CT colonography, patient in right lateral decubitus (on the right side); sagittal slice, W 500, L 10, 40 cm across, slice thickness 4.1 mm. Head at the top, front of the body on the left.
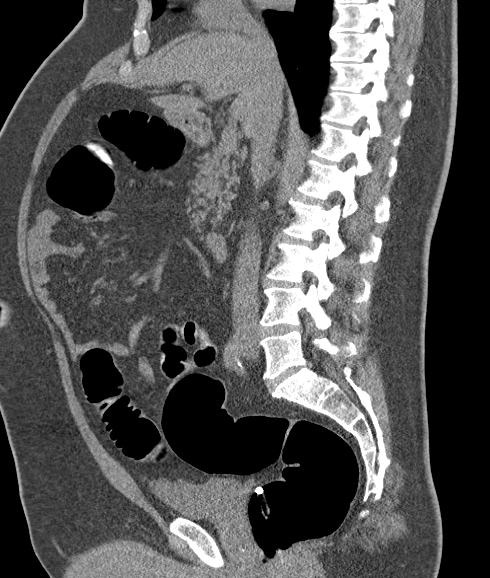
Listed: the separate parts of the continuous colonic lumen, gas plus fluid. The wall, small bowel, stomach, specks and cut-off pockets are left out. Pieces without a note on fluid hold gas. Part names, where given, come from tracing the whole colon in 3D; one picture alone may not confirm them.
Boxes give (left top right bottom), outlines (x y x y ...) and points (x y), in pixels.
The plane lies 1 cm right of the midline. Colon lumen: 7 pieces.
1. Transverse colon: (48 146 113 213); 4.2 cm wide; gas-filled; some tagged residue lies along the wall.
2. Sigmoid colon: (81 349 121 401); 2.7 cm wide.
3. Transverse colon: outline (119 111 127 111 128 116 132 112 146 114 146 125 152 117 162 120 165 125 160 133 160 140 169 127 172 128 173 135 175 131 179 132 183 146 177 157 166 164 142 167 118 144 104 137 99 127 100 121 104 118 109 121 112 114); 2.9 cm wide.
4. Sigmoid colon: outline (122 397 128 398 126 408 130 408 131 412 139 411 135 418 148 420 158 435 149 450 139 458 126 454 123 450 125 447 117 445 119 439 111 437 114 428 107 428 110 421 105 419 104 414); 2.7 cm wide.
5. Sigmoid colon: outline (191 375 220 384 224 395 218 409 225 411 233 425 249 417 286 420 274 461 245 473 207 471 177 454 164 431 164 408 173 388); 5.0 cm wide.
6. Rectum: outline (255 493 260 510 258 512 263 518 270 540 274 546 272 551 274 552 271 556 265 552 265 549 257 541 253 532 253 526 249 515 249 505 251 498); 1.1 cm wide; gas-filled; some tagged residue lies along the wall.
7. Rectum near the sigmoid colon: (263 421 357 547); 5.4 cm wide; gas, with bright residue at its wall.